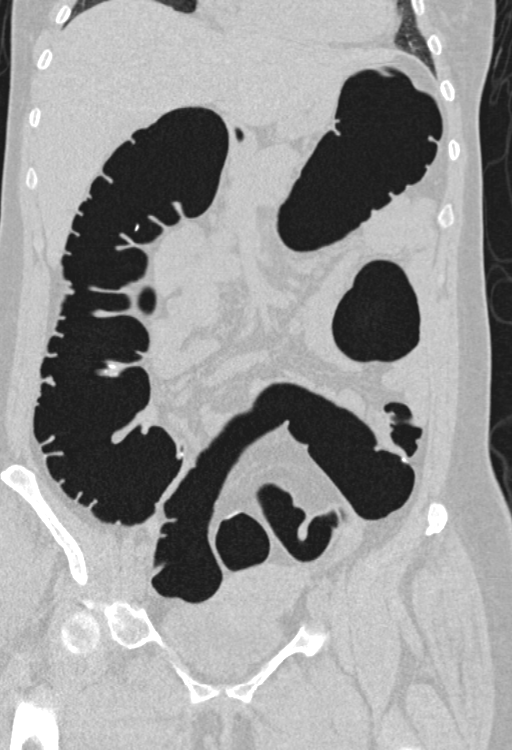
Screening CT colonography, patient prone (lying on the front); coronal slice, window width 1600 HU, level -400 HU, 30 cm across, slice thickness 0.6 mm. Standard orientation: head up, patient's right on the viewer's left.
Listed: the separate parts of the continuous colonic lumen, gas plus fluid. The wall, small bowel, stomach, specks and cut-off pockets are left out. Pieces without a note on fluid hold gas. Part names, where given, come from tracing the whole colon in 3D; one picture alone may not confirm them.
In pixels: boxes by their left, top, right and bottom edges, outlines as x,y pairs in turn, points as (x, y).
7 separate pieces of colon lumen.
| Part | Side | Place | Width |
| --- | --- | --- | --- |
| stretch from the hepatic flexure to the cecum | on the patient's right | outline (183,108,208,109,227,133,210,203,187,216,180,201,171,201,178,216,171,224,148,213,161,230,150,241,136,242,120,231,127,244,114,249,142,251,143,274,118,289,87,287,123,294,128,301,123,309,91,310,93,317,132,317,148,339,145,350,134,351,136,360,105,358,105,366,95,370,97,376,115,378,128,367,141,367,147,376,147,402,112,432,110,442,120,443,137,426,144,436,157,426,181,462,146,518,133,524,105,521,92,510,96,498,79,502,82,490,72,498,62,487,64,478,50,473,47,458,64,452,45,453,42,447,55,434,39,442,34,432,42,384,56,386,41,367,45,358,58,356,48,349,51,337,64,336,56,328,66,319,63,303,75,290,62,260,72,254,66,249,69,235,80,235,73,221,84,215,79,208,92,198,92,183,101,176,111,184,103,168,116,150,128,141,134,145,136,131) | 5.0 cm |
| transverse colon | on the patient's right | (l=139, t=290, r=154, b=312) | 0.9 cm |
| sigmoid colon near the descending colon | across the midline | outline (277,384,303,388,362,422,373,434,375,452,399,456,399,461,412,470,413,483,407,498,382,517,362,517,309,453,309,444,295,438,286,418,241,449,213,501,206,540,221,574,215,591,199,601,162,595,152,582,166,563,163,560,156,565,157,545,160,538,168,535,162,527,178,519,167,517,166,501,228,423,250,413,261,393) | 3.7 cm |
| sigmoid colon | near the midline | (l=216, t=514, r=268, b=570) | 2.9 cm |
| sigmoid colon | near the midline | outline (267,485,287,493,292,506,303,512,304,517,296,529,296,537,300,542,308,536,308,527,313,519,332,514,335,516,336,524,330,526,329,539,315,558,296,558,273,529,258,495) | 1.7 cm |
| splenic flexure running into the transverse colon | on the patient's left | outline (368,70,385,78,395,76,390,70,400,72,417,92,432,98,441,122,438,140,431,134,426,138,436,145,434,156,424,165,417,181,406,183,399,193,389,190,389,201,371,208,369,216,343,237,315,249,290,248,279,233,280,208,321,139,330,131,340,136,336,124,341,120,336,113,345,82) | 5.2 cm |
| descending colon | on the patient's left | (l=333, t=261, r=419, b=361) | 4.7 cm |